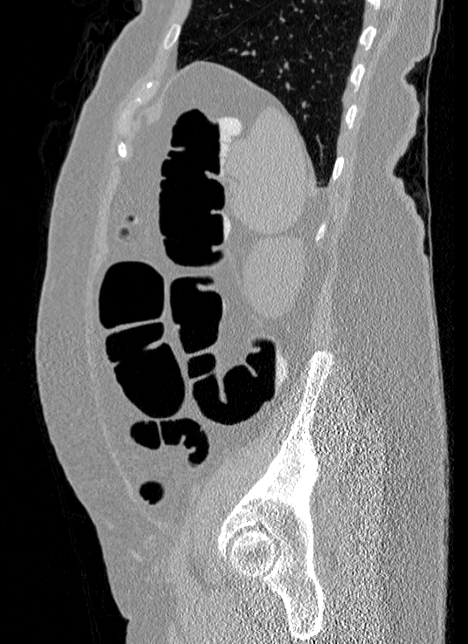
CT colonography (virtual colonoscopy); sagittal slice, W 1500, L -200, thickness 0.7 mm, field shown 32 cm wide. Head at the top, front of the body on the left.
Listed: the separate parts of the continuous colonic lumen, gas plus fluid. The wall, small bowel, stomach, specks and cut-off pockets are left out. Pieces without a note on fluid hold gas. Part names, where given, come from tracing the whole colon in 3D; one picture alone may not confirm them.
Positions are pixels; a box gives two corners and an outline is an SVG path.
Patient supine (face up): fluid settles along the posterior wall.
The plane lies 9 cm left of the midline. 6 separate pieces of colon lumen.
1. Colonic loop: x1=99 y1=262 x2=163 y2=328; 4.1 cm wide.
2. Colonic loop: x1=106 y1=323 x2=184 y2=417; 4.0 cm wide.
3. Colonic loop: x1=159 y1=110 x2=242 y2=265; 3.6 cm wide; fluid fills about 10%, tagged bright, near 300 HU, up to 17 mm deep, fluid at x1=218 y1=118 x2=242 y2=176 and x1=222 y1=217 x2=230 y2=237.
4. Colonic loop: x1=170 y1=278 x2=221 y2=353; 3.0 cm wide.
5. Colonic loop: x1=188 y1=354 x2=214 y2=377; 1.3 cm wide.
6. Colonic loop: outline M264 341L277 347L286 363V376L278 389L269 399L263 400L257 411L239 422L221 423L204 415L193 395L194 384L212 375L218 399L226 404L224 377L227 372L243 365L252 377H257L256 370L246 359L250 354H258L262 348L259 342Z; 2.5 cm wide; fluid fills about 10%, tagged bright, near 280 HU, up to 10 mm deep, fluid at x1=273 y1=347 x2=286 y2=390.